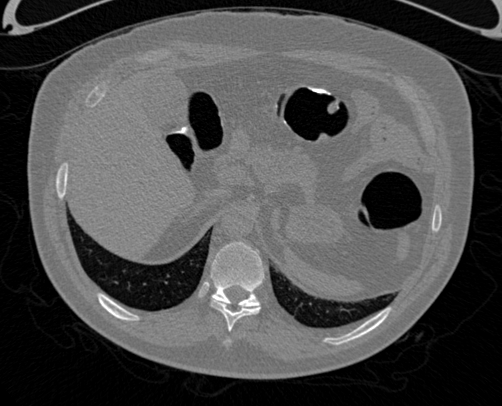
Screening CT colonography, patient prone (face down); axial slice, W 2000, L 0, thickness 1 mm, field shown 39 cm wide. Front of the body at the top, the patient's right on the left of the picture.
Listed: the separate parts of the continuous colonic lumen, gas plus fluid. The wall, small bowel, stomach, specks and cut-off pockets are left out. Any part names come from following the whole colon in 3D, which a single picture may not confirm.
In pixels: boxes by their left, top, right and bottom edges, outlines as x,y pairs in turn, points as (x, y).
The slice lies about 17 cm above the iliac crests. Colon lumen: 4 pieces.
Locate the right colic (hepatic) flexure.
On the patient's right, outline (173,134,184,135,189,140,191,147,190,148,193,152,192,162,189,165,189,168,186,168,184,166,181,159,172,150,166,140,169,135), 1.5 cm wide, gas, with bright residue at its wall; on the patient's right, (l=189, t=93, r=222, b=149), 2.2 cm wide, filled with gas.
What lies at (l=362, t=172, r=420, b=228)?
Descending colon, 4.2 cm wide, filled with gas.
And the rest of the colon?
Transverse colon, on the patient's left, (l=284, t=87, r=347, b=139), 3.2 cm wide, about 5% fluid, tagged (1030 HU), up to 7 mm deep, fluid at (l=309, t=87, r=329, b=95).
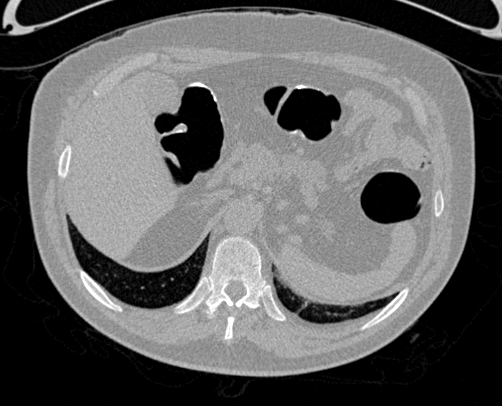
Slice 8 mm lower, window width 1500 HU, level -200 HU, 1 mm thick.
Colon lumen: 4 pieces.
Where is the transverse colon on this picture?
On the patient's left, outline (276,87,284,87,285,90,277,101,274,112,272,114,265,103,264,96,267,91), 1.1 cm wide, gas only; on the patient's left, (l=278, t=85, r=340, b=140), 3.3 cm wide, under 5% fluid, tagged (670 HU), up to 4 mm deep, fluid at (l=296, t=85, r=307, b=89).
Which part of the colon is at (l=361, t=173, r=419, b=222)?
Descending colon, 3.9 cm wide, gas-filled, no fluid.
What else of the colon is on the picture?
Right colic (hepatic) flexure, on the patient's right, outline (192,83,206,85,219,115,222,140,218,158,212,166,197,170,184,183,176,181,166,161,170,160,180,169,178,157,166,150,161,140,186,133,188,126,181,121,161,133,155,122,162,114,178,114,185,90), 3.2 cm wide, under 5% fluid, tagged (750 HU), up to 5 mm deep, fluid at (l=189, t=83, r=206, b=88).
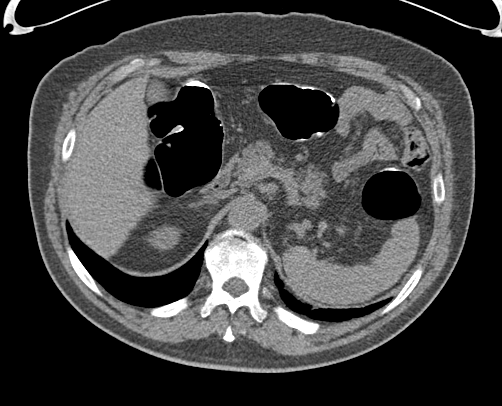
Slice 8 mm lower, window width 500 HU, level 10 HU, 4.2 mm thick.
4 separate pieces of colon lumen.
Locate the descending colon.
On the patient's left, (l=364, t=172, r=418, b=218), 3.1 cm wide, no fluid.
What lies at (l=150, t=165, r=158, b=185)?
Ascending colon, 0.5 cm wide, filled with gas.
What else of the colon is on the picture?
Right colic (hepatic) flexure, on the patient's right, (l=150, t=82, r=222, b=195), 3.9 cm wide, under 5% fluid, tagged (980 HU), up to 5 mm deep, fluid at (l=186, t=82, r=207, b=88).
Transverse colon, on the patient's left, (l=260, t=86, r=337, b=138), 3.6 cm wide, gas-filled; some tagged residue lies along the wall.